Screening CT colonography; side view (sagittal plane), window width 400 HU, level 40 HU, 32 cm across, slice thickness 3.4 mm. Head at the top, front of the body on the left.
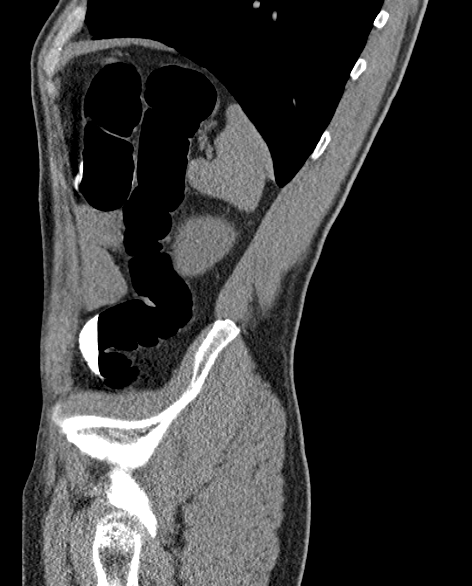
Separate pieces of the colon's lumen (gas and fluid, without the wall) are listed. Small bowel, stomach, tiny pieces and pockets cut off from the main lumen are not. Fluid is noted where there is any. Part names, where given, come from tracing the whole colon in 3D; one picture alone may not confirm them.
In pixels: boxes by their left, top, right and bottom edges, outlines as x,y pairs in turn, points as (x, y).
Position: prone (lying on the front), as the fluid layers on the front side.
The plane lies 8 cm left of the midline. Colon lumen: 3 pieces.
1. Transverse colon: (l=78, t=126, r=132, b=208); 3.3 cm wide; gas, with bright residue at its wall.
2. Stretch from the junction of the sigmoid and descending colon to the splenic flexure: outline (168,67,201,75,215,94,209,114,185,138,182,198,165,212,167,231,155,240,189,294,190,315,153,344,135,339,130,349,105,346,102,353,121,356,131,371,116,384,108,380,116,373,105,376,89,365,80,335,90,320,116,306,138,301,158,307,135,286,131,262,139,254,128,252,124,208,140,186,146,113,159,109,146,98,154,89,149,77); 3.7 cm wide; fluid fills about 5%, tagged (900 HU), up to 14 mm deep, fluid at (l=80, t=315, r=100, b=372).
3. Transverse colon: (l=86, t=64, r=140, b=135); 3.4 cm wide.